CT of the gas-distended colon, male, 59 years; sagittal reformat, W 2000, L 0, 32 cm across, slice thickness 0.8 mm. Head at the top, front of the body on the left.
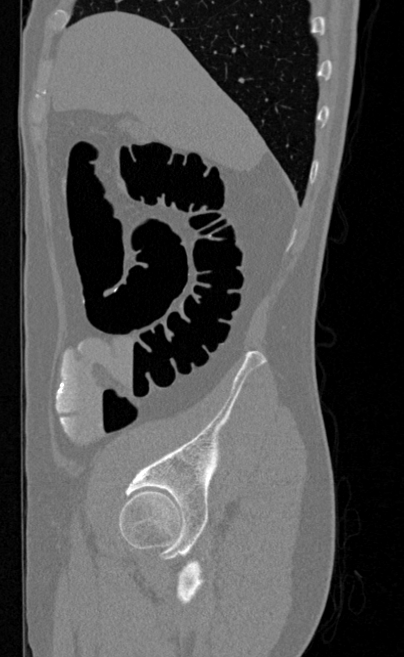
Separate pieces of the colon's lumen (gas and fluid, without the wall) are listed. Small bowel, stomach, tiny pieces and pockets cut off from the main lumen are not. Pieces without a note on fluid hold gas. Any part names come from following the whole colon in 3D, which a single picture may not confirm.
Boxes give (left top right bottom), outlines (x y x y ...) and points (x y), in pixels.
The fluid lies against the front wall of the bowel, so the patient is prone.
The plane lies 9 cm right of the midline. Colon lumen: 5 pieces.
1. Loop of colon: outline (79 142 96 150 96 158 88 163 93 166 93 174 104 191 102 197 121 229 122 273 102 296 105 298 126 284 134 266 149 266 136 259 142 250 135 250 132 245 133 232 147 221 166 224 179 237 185 252 186 281 181 292 162 315 127 333 100 330 87 316 68 202 62 188 64 177 68 177 71 150); 3.8 cm wide; a little fluid, up to 5 mm deep, fluid at (62 177 67 197).
2. Loop of colon: (115 142 223 211); 3.2 cm wide; a little fluid, not tagged, about 30 HU, up to 5 mm deep, fluid at (115 149 120 175).
3. Loop of colon: outline (228 226 241 253 235 268 242 282 226 290 239 294 231 317 217 318 229 325 224 340 212 351 202 344 207 359 199 365 191 361 188 373 179 372 171 356 174 377 166 386 146 370 147 392 135 395 119 377 118 349 136 342 151 353 140 335 154 334 158 324 170 343 172 312 191 322 186 299 190 295 200 304 195 286 212 287 197 279 212 270 197 270 195 244 226 239 212 234); 2.5 cm wide; 5% of it is fluid, about 130 HU, up to 13 mm deep, fluid at (118 344 134 392).
4. Loop of colon: outline (210 213 216 213 219 216 198 228 195 228 190 224 190 219 192 217); 0.9 cm wide.
5. Loop of colon: (200 220 225 233); 0.4 cm wide.